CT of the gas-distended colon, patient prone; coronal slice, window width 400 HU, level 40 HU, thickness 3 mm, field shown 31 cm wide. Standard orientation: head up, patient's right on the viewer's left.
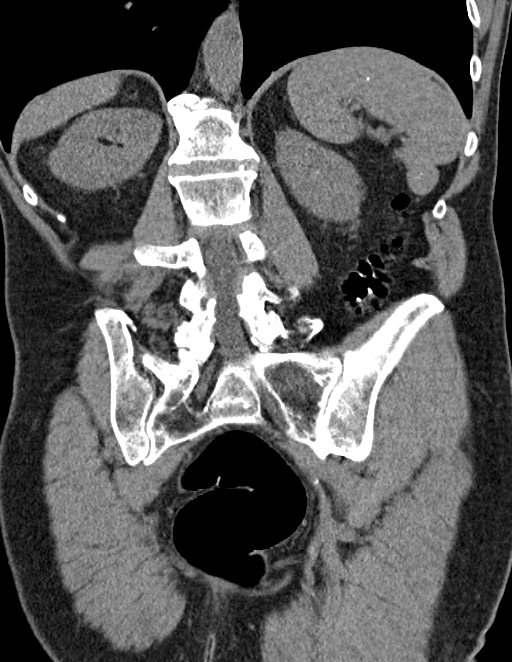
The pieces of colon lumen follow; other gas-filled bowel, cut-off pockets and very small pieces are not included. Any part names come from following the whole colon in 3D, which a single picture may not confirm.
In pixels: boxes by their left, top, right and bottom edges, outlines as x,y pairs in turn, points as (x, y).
Colon lumen: 3 pieces.
1. Rectum near the sigmoid colon, near the midline: (l=175, t=434, r=304, b=578); 4.5 cm wide; gas only.
2. Descending colon, on the patient's left: (l=345, t=274, r=378, b=295); 0.6 cm wide; gas-filled, no fluid.
3. Descending colon, on the patient's left: (l=392, t=195, r=408, b=209); 0.6 cm wide; filled with gas.